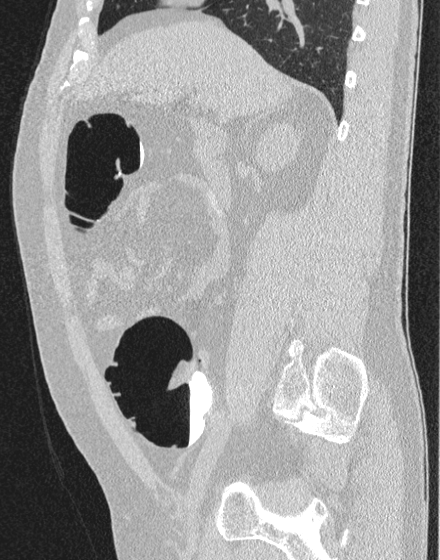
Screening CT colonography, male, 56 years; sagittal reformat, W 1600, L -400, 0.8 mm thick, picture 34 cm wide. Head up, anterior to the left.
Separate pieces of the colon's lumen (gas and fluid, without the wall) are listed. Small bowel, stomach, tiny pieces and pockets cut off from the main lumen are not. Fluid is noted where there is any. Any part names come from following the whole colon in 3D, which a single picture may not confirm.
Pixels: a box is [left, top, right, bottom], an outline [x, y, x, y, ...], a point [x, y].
Patient supine (lying on the back): fluid settles along the posterior wall.
The plane lies 5 cm right of the midline. The open lumen of the colon shows in 3 places.
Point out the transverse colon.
Transverse colon running into the hepatic flexure, [65, 114, 139, 219], 3.8 cm wide, gas, with bright residue at its wall; [71, 216, 91, 227], 0.5 cm wide.
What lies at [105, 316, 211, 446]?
Stretch from the ascending colon to the cecum, 4.7 cm wide, 15% of it is fluid, contrast-tagged, about 1370 HU, up to 20 mm deep, fluid at [187, 382, 211, 444].